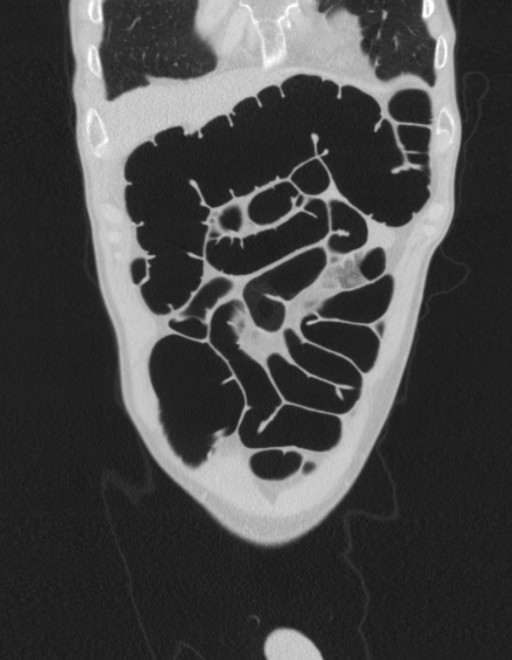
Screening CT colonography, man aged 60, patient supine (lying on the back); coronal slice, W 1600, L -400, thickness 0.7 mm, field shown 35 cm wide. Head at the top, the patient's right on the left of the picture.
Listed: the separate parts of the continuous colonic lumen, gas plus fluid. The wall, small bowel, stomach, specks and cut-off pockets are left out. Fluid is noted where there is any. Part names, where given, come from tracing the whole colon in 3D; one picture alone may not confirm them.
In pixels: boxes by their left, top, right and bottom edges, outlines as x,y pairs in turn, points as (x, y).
Colon lumen: 5 pieces.
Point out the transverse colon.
Across the midline, outline (298,75,332,82,338,99,343,87,373,99,380,116,373,131,386,121,402,157,392,174,425,166,409,159,408,154,422,152,406,149,399,125,427,129,428,197,404,224,373,218,338,189,322,158,329,150,318,153,314,131,313,156,239,196,229,187,231,198,222,204,206,203,197,181,189,178,198,204,208,209,200,221,206,226,201,255,185,253,202,262,200,280,180,306,168,302,169,310,157,313,142,293,150,279,149,260,156,255,138,239,137,228,145,222,136,223,128,211,126,188,133,184,126,178,128,159,145,143,157,146,158,133,179,126,184,136,196,132,199,139,218,117,225,116,232,128,230,115,239,103,254,98,261,108,258,95,270,87,284,98,282,84), 4.8 cm wide; on the patient's right, (l=132, t=260, r=144, b=282), 0.9 cm wide.
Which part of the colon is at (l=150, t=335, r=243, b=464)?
Cecum, 4.7 cm wide.
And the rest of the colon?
Sigmoid colon, near the midline, (l=251, t=451, r=300, b=478), 1.9 cm wide.
Left colic (splenic) flexure, on the patient's left, (l=389, t=90, r=429, b=123), 2.2 cm wide.